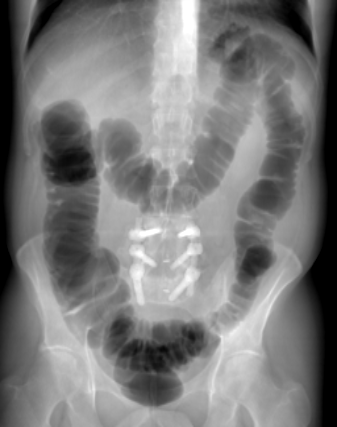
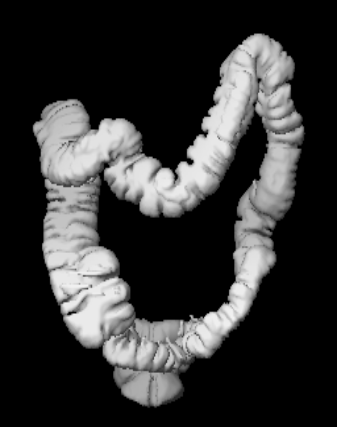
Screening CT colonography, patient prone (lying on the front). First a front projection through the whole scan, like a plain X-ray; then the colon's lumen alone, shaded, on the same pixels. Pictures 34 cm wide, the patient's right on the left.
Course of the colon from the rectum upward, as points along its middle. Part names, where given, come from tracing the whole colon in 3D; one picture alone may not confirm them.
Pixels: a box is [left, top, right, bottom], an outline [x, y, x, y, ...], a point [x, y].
Rectum: [156, 397] -> [136, 376] -> [156, 358] -> [173, 357].
Rectosigmoid region: [173, 357] -> [181, 333] -> [151, 337].
Sigmoid colon: [151, 337] -> [119, 335] -> [111, 347] -> [134, 359] -> [163, 363] -> [190, 345] -> [197, 342] -> [211, 338] -> [237, 310] -> [252, 276] -> [262, 257].
Sigmoid-descending junction: [262, 257] -> [243, 267] -> [252, 244] -> [251, 228].
Descending colon: [251, 228] -> [260, 198] -> [278, 191] -> [283, 153] -> [280, 118] -> [274, 81] -> [273, 71].
Left colic (splenic) flexure: [273, 71] -> [246, 57] -> [239, 94].
Transverse colon: [239, 94] -> [224, 130] -> [207, 166] -> [182, 195] -> [148, 186] -> [125, 166] -> [111, 143] -> [78, 164] -> [62, 157].
Hepatic flexure: [62, 157] -> [64, 126] -> [64, 142].
Ascending colon: [64, 142] -> [69, 180] -> [72, 215] -> [70, 248] -> [72, 253].
Cecum-ascending junction: [72, 253] -> [87, 277].
Cecum: [87, 277] -> [99, 308] -> [103, 314].
The colon measures 156 cm along its middle. Gas 1,620 mL, fluid 30 mL. The lumen is widest in the rectum (3.8 cm). Above the iliac crests, the splenic flexure rises 18 cm and the hepatic flexure 10 cm.